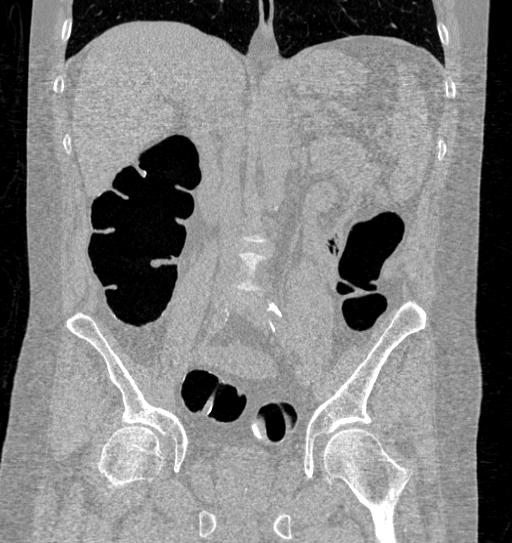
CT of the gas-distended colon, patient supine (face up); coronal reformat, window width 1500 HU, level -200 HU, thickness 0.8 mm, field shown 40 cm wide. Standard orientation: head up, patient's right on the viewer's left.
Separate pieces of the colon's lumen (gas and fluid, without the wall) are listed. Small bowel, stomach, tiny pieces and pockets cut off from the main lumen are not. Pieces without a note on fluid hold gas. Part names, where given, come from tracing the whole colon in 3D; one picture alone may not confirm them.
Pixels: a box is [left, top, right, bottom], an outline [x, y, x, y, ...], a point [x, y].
Colon lumen: 7 pieces.
1. Stretch from the right colic (hepatic) flexure to the upper cecum or lowest ascending colon, on the patient's right: outline [173, 135, 186, 137, 194, 145, 200, 179, 192, 189, 173, 185, 189, 194, 193, 202, 187, 217, 173, 218, 185, 232, 179, 254, 149, 261, 154, 268, 176, 266, 171, 295, 158, 317, 131, 324, 117, 317, 107, 301, 106, 290, 116, 290, 118, 286, 104, 286, 94, 272, 88, 248, 91, 237, 112, 234, 116, 228, 94, 227, 92, 205, 110, 191, 128, 200, 126, 194, 113, 186, 117, 174, 131, 166, 145, 178, 147, 171, 139, 166, 141, 155]; 4.7 cm wide.
2. Sigmoid colon, on the patient's right: outline [196, 370, 213, 375, 220, 385, 234, 387, 239, 398, 244, 395, 245, 404, 235, 419, 224, 421, 209, 415, 214, 405, 216, 386, 200, 409, 192, 411, 185, 404, 182, 395, 183, 383, 187, 375]; 2.3 cm wide; gas, with bright residue at its wall.
3. Sigmoid colon, near the midline: [259, 404, 284, 441]; 1.4 cm wide.
4. Sigmoid colon, near the midline: [282, 404, 296, 421]; 0.5 cm wide.
5. Junction of the sigmoid and descending colon, on the patient's left: [337, 282, 353, 293]; 0.7 cm wide.
6. Descending colon, on the patient's left: outline [386, 212, 399, 217, 403, 223, 403, 232, 399, 242, 382, 262, 377, 278, 368, 282, 375, 289, 367, 290, 342, 278, 339, 262, 353, 226]; 3.4 cm wide.
7. Junction of the sigmoid and descending colon, on the patient's left: [342, 294, 386, 330]; 2.5 cm wide.